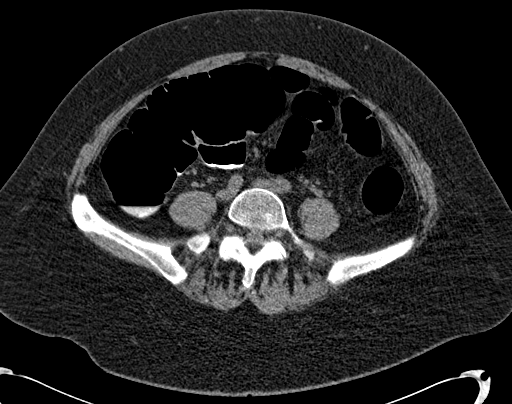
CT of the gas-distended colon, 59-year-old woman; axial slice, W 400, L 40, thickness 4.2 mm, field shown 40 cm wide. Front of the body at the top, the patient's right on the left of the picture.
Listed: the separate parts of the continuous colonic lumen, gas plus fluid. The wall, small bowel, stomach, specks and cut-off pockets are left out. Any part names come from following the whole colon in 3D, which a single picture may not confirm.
Positions are pixels; a box gives two corners and an outline is an SVG path.
Position: supine (face up), as the fluid layers on the back side.
The slice lies about 2 cm below the top of the iliac crests. Colon lumen: 4 pieces.
1. Stretch from the ascending colon to the cecum, on the patient's right: outline M244 65L264 70L267 79L280 88L283 101L279 112L262 130L247 126L242 137L228 138L222 143H210L193 128L189 130L193 143L178 135V140L196 154L182 170L171 166L175 176L166 190L156 194L162 197L155 211L137 216L122 209L104 174L102 161L106 151L113 150L110 144L119 133L135 134L130 126L134 114L139 110L149 112V97L160 87L167 94L169 89L165 85L172 81H188L190 76L205 73L211 79L210 72L214 70Z; 5.0 cm wide; a little fluid, near 160 HU, up to 11 mm deep, fluid at x1=120 y1=203 x2=158 y2=216.
2. Sigmoid colon, near the midline: x1=269 y1=152 x2=287 y2=170; 1.2 cm wide; no fluid.
3. Sigmoid colon, on the patient's left: outline M351 98L369 112L362 117L359 123L364 124L370 119H373L376 123L379 144L373 152H362L348 141L352 131L344 130L345 122L342 113L344 104Z; 2.1 cm wide; gas only.
4. Junction of the sigmoid and descending colon, on the patient's left: x1=363 y1=168 x2=401 y2=211; 2.8 cm wide; no fluid.